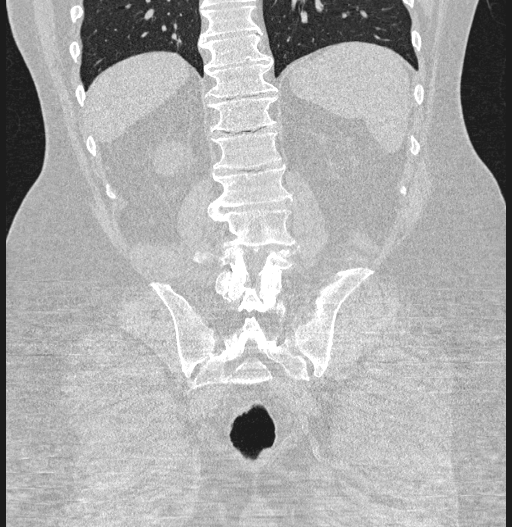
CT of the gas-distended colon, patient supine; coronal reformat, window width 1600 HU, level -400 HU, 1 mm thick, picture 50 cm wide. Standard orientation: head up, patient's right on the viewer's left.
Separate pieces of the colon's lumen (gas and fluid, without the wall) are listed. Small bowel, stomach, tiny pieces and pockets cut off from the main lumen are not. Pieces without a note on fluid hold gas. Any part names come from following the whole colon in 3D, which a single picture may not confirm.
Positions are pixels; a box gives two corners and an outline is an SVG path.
One piece of colon lumen.
1. Rectum, near the midline: x1=230 y1=407 x2=274 y2=457; 3.7 cm wide.